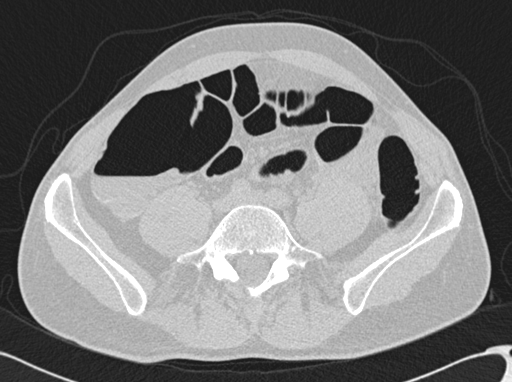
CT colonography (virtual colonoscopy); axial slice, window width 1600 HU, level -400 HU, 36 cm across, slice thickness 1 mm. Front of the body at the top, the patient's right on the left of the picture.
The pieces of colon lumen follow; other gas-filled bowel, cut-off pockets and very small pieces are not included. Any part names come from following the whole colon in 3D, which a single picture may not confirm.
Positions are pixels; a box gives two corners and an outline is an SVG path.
Position: supine (face up), as the fluid layers on the back side.
Level: about 2 cm below the top of the iliac crests. Colon lumen: 4 pieces.
| Part | Side | Place | Width | Content |
| --- | --- | --- | --- | --- |
| cecum | on the patient's right | outline M193 82L198 83L199 91L194 94L189 125L194 126L204 108V98L210 96L229 113L231 129L227 140L197 169L162 189L138 216L121 220L94 193V170L108 147L110 135L144 96Z | 5.8 cm | 25% of it is fluid, not tagged, about 30 HU, up to 37 mm deep, fluid at x1=93 y1=168 x2=189 y2=220 |
| sigmoid colon | near the midline | outline M294 151H300L305 156L303 163L298 169L292 170L289 167H286L282 171H278L276 173L270 171L268 173L263 172L264 166H266L271 159L278 156H284L289 152Z | 1.2 cm | gas only |
| transverse colon | on the patient's left | x1=287 y1=91 x2=303 y2=109 | 0.9 cm | gas only |
| junction of the sigmoid and descending colon | on the patient's left | x1=379 y1=136 x2=418 y2=224 | 2.5 cm | gas-filled, no fluid |